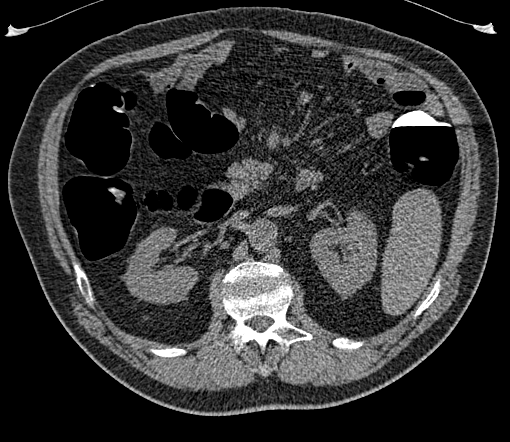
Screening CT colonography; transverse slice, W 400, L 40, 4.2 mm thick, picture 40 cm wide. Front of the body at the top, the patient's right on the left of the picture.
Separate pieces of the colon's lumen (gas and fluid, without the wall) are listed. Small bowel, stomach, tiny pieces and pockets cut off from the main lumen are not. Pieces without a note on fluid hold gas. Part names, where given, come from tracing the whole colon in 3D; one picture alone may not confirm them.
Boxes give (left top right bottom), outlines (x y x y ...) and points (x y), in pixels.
The fluid lies against the anterior wall of the bowel, so the patient is prone.
Level: about 10 cm above the top of the iliac crests. The open lumen of the colon shows in 5 places.
1. Ascending colon, on the patient's right: outline (78 178 99 181 121 209 131 199 134 203 134 217 122 245 94 259 85 255 80 233 72 222 81 213 84 204 70 215 64 196 67 184); 3.8 cm wide.
2. Transverse colon near the hepatic flexure, on the patient's right: (66 85 130 173); 4.0 cm wide.
3. Transverse colon, on the patient's right: (126 93 133 107); 0.6 cm wide.
4. Ascending colon, on the patient's right: (181 193 190 205); 0.7 cm wide.
5. Descending colon, on the patient's left: (391 111 456 183); 3.2 cm wide; 20% of it is fluid, tagged (1000 HU), up to 15 mm deep, fluid at (392 111 449 129).